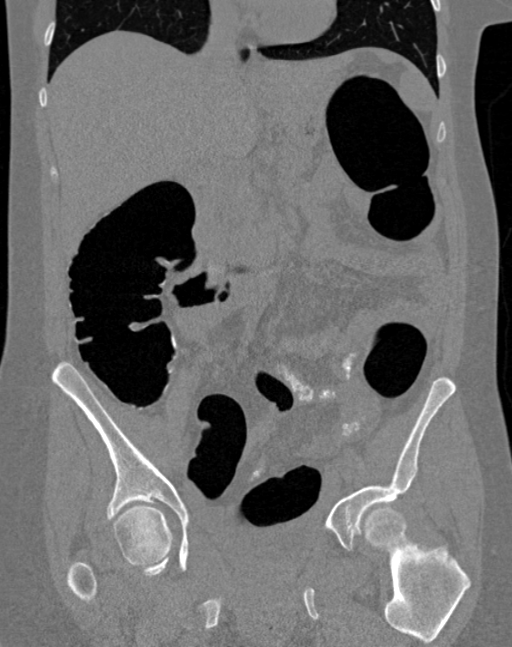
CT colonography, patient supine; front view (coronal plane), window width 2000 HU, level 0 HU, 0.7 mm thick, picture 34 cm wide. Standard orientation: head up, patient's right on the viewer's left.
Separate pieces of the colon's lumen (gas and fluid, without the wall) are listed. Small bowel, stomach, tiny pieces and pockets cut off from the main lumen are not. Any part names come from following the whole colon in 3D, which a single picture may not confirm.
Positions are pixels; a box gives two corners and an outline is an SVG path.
Colon lumen: 5 pieces.
Loop of colon, on the patient's right, at outline M158 182L177 183L191 198L194 257L177 270L182 258L155 256L156 263L165 268L164 278L157 284L160 293L141 295L144 300L156 298L160 312L156 317L132 320L127 325L130 331L139 332L163 322L173 350L165 364L167 378L159 396L151 403L137 405L118 398L90 363L83 360L79 345L89 343L93 337L76 336L77 322L85 318L76 317L73 311L70 295L74 290L70 287L69 271L84 236L131 196Z: 5.2 cm wide, gas-filled; some tagged residue lies along the wall. Loop of colon, near the midline, at x1=188 y1=394 x2=245 y2=497: 2.8 cm wide, filled with gas. Loop of colon, near the midline, at x1=241 y1=466 x2=320 y2=525: 2.9 cm wide, gas-filled, no fluid. Loop of colon, on the patient's left, at x1=327 y1=77 x2=433 y2=240: 5.8 cm wide, gas only. Loop of colon, on the patient's left, at x1=364 y1=324 x2=425 y2=396: 3.4 cm wide, gas-filled, no fluid.